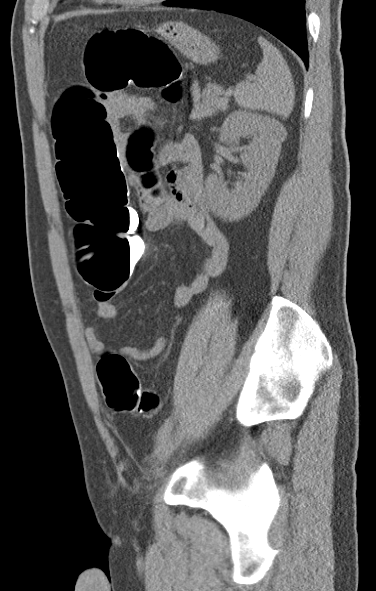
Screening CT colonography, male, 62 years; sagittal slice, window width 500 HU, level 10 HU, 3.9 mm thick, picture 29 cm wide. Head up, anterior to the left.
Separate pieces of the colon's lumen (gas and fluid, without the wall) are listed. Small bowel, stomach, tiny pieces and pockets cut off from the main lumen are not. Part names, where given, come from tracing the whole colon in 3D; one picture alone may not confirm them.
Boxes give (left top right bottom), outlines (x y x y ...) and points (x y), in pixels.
Patient supine: fluid settles along the back wall.
The plane lies 7 cm left of the midline. Colon lumen: 6 pieces.
1. Transverse colon: outline (74 89 89 92 91 95 80 97 103 108 105 115 100 119 111 132 126 189 126 202 120 207 130 207 137 215 137 225 130 233 116 229 111 234 123 241 137 237 143 243 131 274 112 289 97 287 79 270 98 249 89 248 92 241 78 243 76 227 94 227 96 223 88 217 78 220 68 211 66 204 72 199 65 197 56 168 62 159 57 157 53 115 57 103); 4.7 cm wide; 5% of it is fluid, tagged bright, near 1600 HU, up to 13 mm deep, fluid at (126 207 138 233) and (127 237 143 268).
2. Splenic flexure: (85 31 180 89); 3.9 cm wide; filled with gas.
3. Sigmoid colon: (97 355 137 409); 2.4 cm wide; filled with gas.
4. Descending colon: (128 132 149 168); 1.6 cm wide; gas only.
5. Sigmoid colon: (141 393 156 409); 1.0 cm wide; filled with gas.
6. Descending colon near the splenic flexure: (165 87 178 99); 0.9 cm wide; gas only.